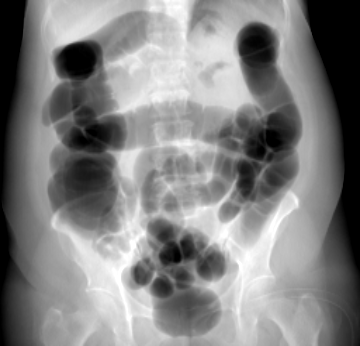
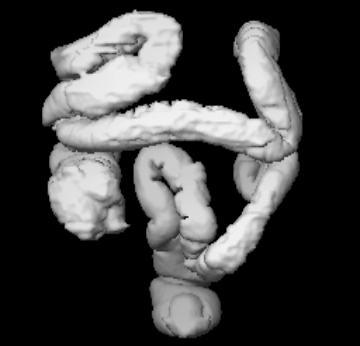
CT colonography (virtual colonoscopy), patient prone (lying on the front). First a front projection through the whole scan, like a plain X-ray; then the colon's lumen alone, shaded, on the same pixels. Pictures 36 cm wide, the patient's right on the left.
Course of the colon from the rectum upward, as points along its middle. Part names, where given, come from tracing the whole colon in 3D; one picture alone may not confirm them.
Positions are pixels; a box gives two corners and an outline is an SVG path.
Rectum: (x=175, y=327) -> (x=176, y=295) -> (x=178, y=260) -> (x=175, y=247).
Upper rectum or lowest sigmoid colon: (x=175, y=247) -> (x=162, y=231) -> (x=157, y=200).
Sigmoid colon: (x=157, y=200) -> (x=148, y=166) -> (x=177, y=167) -> (x=195, y=196) -> (x=199, y=230) -> (x=190, y=246) -> (x=212, y=267) -> (x=214, y=262) -> (x=221, y=256).
Junction of the sigmoid and descending colon: (x=221, y=256) -> (x=247, y=230) -> (x=268, y=198) -> (x=277, y=182).
Descending colon: (x=277, y=182) -> (x=284, y=161) -> (x=262, y=189) -> (x=250, y=169) -> (x=264, y=136) -> (x=287, y=136) -> (x=283, y=100) -> (x=261, y=75) -> (x=255, y=54).
Splenic flexure: (x=255, y=54) -> (x=261, y=38) -> (x=259, y=52) -> (x=260, y=62).
Transverse colon: (x=260, y=62) -> (x=275, y=97) -> (x=285, y=135) -> (x=258, y=146) -> (x=224, y=128) -> (x=186, y=121) -> (x=147, y=123) -> (x=109, y=134) -> (x=79, y=137) -> (x=62, y=113) -> (x=68, y=98) -> (x=97, y=101) -> (x=131, y=86) -> (x=157, y=61) -> (x=155, y=30) -> (x=119, y=38) -> (x=88, y=58) -> (x=71, y=65).
Right colic (hepatic) flexure: (x=71, y=65) -> (x=80, y=55) -> (x=90, y=79).
Ascending colon: (x=90, y=79) -> (x=100, y=116) -> (x=91, y=151).
Upper cecum or lowest ascending colon: (x=91, y=151) -> (x=82, y=177).
Cecum: (x=82, y=177) -> (x=84, y=190).
Length along the centre, lowest rectum to cecum: 191 cm. Lumen volume: 1,840 mL gas, 280 mL fluid. Most fluid lies in the transverse colon (150 mL). Widest in the cecum, 4.7 cm. The splenic flexure is 15 cm and the hepatic flexure 13 cm above the top of the iliac crests. The sigmoid colon loops up to 3 cm above the top of the iliac crests.